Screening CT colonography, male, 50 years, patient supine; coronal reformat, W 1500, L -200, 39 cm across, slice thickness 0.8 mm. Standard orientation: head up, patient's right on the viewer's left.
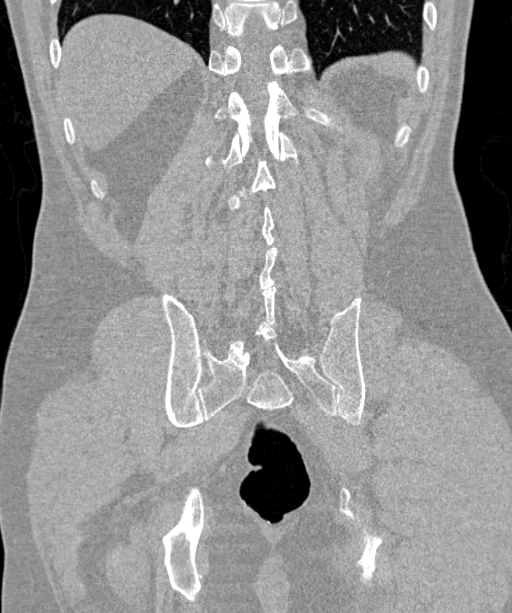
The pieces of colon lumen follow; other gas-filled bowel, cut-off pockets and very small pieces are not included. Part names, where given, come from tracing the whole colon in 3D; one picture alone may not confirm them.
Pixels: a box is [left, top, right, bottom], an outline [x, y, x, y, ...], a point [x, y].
One piece of colon lumen.
1. Rectum, near the midline: [240, 428, 309, 521]; 4.0 cm wide; no fluid.